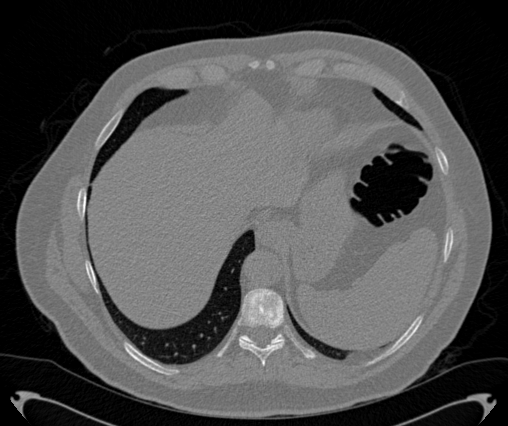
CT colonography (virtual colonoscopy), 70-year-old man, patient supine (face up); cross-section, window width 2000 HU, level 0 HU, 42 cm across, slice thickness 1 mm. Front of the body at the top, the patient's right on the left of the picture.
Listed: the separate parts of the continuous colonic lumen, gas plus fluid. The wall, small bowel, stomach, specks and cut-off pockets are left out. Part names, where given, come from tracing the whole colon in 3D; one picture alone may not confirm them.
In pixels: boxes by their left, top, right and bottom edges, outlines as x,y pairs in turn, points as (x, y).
Height: about 20 cm above the top of the iliac crests. The open lumen of the colon shows in one place.
Splenic flexure, on the patient's left, at outline (392,145,426,156,420,157,430,165,431,176,429,179,416,176,426,189,409,212,404,213,397,208,399,216,390,212,392,220,389,221,377,212,382,224,375,225,352,206,351,199,362,200,355,193,354,186,357,183,365,187,369,185,361,179,362,169,372,166,375,157,379,156,389,166,393,163,386,154,402,150,389,147): 3.6 cm wide, no fluid.